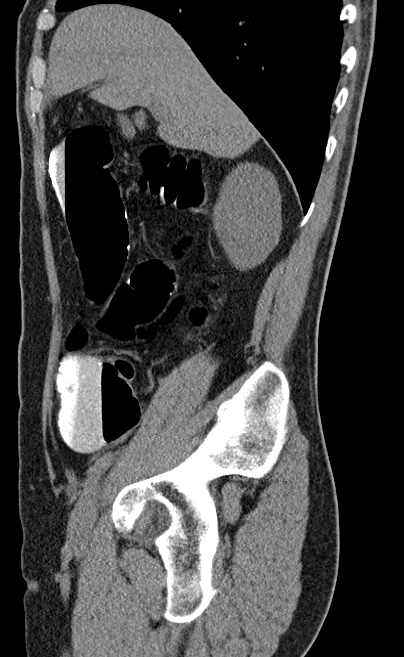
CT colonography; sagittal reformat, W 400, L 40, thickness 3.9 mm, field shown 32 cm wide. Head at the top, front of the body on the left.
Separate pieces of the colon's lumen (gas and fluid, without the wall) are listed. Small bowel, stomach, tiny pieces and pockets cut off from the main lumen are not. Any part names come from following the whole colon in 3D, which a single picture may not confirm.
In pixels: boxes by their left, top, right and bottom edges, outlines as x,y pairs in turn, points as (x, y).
Position: prone, as the fluid layers on the anterior side.
The plane lies 7 cm right of the midline. 3 separate pieces of colon lumen.
1. Colonic loop: outline (87,127,106,135,111,158,100,167,107,170,116,185,127,235,120,272,102,299,87,291,67,215,49,173,50,151,73,132); 4.6 cm wide; fluid fills about 10%, about 180 HU, up to 14 mm deep, fluid at (l=49, t=138, r=66, b=211).
2. Colonic loop: (l=110, t=263, r=170, b=322); 2.7 cm wide; filled with gas.
3. Colonic loop: outline (158,148,162,148,166,152,166,169,170,168,176,157,183,160,184,173,192,162,197,164,198,170,194,179,201,190,200,199,179,206,180,188,176,191,173,200,168,202,163,183,158,186,157,191,152,190,146,160,147,154); 1.7 cm wide; gas-filled, no fluid.